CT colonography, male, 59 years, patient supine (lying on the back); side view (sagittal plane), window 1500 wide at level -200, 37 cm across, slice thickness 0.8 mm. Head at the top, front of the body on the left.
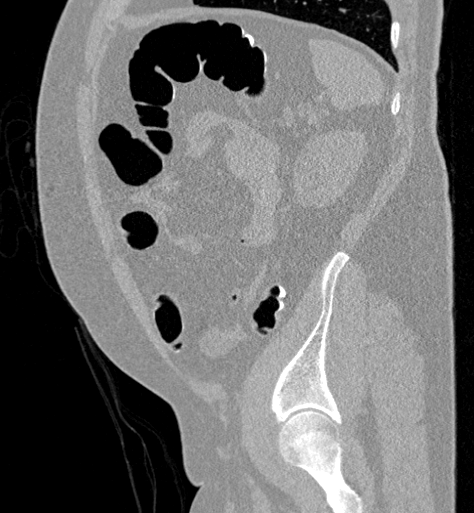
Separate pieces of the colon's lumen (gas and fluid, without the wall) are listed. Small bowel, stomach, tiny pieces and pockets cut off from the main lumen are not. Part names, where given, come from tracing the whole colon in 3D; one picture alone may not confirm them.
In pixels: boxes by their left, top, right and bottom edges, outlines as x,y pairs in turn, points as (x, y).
The plane lies 11 cm left of the midline. 7 separate pieces of colon lumen.
Transverse colon at outline (111,124,120,125,128,131,131,138,143,142,160,160,160,170,140,184,125,182,118,175,99,142,100,134): 3.2 cm wide, gas only. Sigmoid colon at (l=122, t=212, r=157, b=248): 2.0 cm wide, gas only. Left colic (splenic) flexure running into the transverse colon at outline (207,20,214,20,219,26,239,27,240,36,261,51,260,90,249,93,248,85,233,90,223,83,224,75,217,79,208,77,204,72,207,59,201,59,197,52,198,71,188,81,177,81,160,66,153,67,174,92,169,101,158,105,167,113,165,127,144,125,135,105,155,105,132,95,129,65,135,51,153,30): 3.6 cm wide, gas, with bright residue at its wall. Transverse colon at (l=146, t=131, r=171, b=153): 1.4 cm wide, no fluid. Sigmoid colon at (l=156, t=296, r=181, b=341): 1.9 cm wide, gas-filled, no fluid. Junction of the sigmoid and descending colon at outline (271,296,276,300,280,300,283,306,280,309,275,309,273,311,272,314,274,323,272,327,259,327,258,323,254,318,254,313,262,303,261,302): 1.4 cm wide, about 5% fluid, tagged bright, near 760 HU, up to 5 mm deep, fluid at (l=278, t=301, r=283, b=308). Junction of the sigmoid and descending colon at (l=271, t=287, r=284, b=296): 0.7 cm wide, 50% of it is fluid, tagged bright, near 960 HU, up to 6 mm deep, fluid at (l=277, t=287, r=284, b=296).